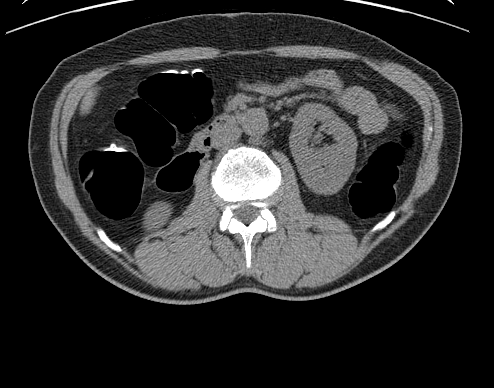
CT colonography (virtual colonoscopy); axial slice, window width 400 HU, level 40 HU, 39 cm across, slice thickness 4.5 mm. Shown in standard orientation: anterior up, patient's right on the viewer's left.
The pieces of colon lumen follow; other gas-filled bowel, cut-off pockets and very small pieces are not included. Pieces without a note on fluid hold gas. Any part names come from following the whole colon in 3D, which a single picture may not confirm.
Pixels: a box is [left, top, right, bottom], an outline [x, y, x, y, ...], a point [x, y].
The fluid lies against the front wall of the bowel, so the patient is prone.
Height: about 7 cm above the top of the iliac crests. Colon lumen: 5 pieces.
1. Loop of colon, on the patient's right: [80, 153, 96, 168]; 0.9 cm wide.
2. Loop of colon, on the patient's right: [93, 145, 142, 217]; 3.6 cm wide; fluid fills about 5%, tagged bright, near 400 HU, up to 6 mm deep, fluid at [103, 145, 125, 152].
3. Loop of colon, on the patient's right: outline [136, 100, 146, 105, 173, 130, 174, 140, 166, 145, 170, 150, 170, 157, 162, 164, 153, 165, 144, 160, 135, 139, 118, 128, 117, 114, 124, 111, 130, 117, 133, 112, 130, 105]; 2.8 cm wide.
4. Loop of colon, on the patient's right: [139, 69, 210, 130]; 3.6 cm wide; 5% of it is fluid, tagged (250 HU), fluid at [169, 69, 199, 78].
5. Loop of colon, on the patient's left: outline [392, 145, 400, 150, 398, 162, 386, 162, 397, 170, 395, 179, 389, 182, 394, 196, 392, 203, 383, 211, 369, 211, 352, 204, 350, 191, 354, 185, 364, 185, 360, 177, 363, 170, 379, 152]; 2.5 cm wide.